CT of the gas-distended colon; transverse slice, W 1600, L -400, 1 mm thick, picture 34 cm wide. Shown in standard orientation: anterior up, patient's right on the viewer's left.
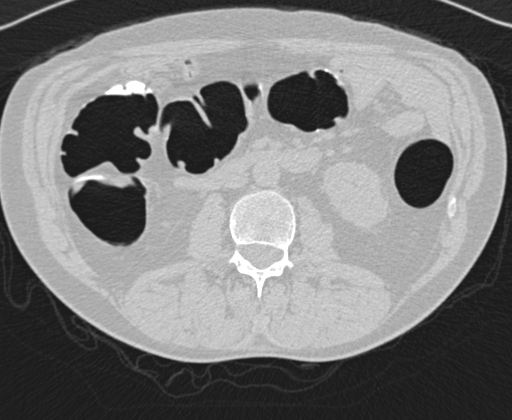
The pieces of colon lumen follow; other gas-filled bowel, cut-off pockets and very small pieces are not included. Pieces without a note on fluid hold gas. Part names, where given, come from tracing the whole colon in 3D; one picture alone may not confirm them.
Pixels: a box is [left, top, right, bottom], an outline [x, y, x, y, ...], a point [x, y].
Patient prone: fluid settles along the anterior wall.
Level: about 6 cm above the iliac crests. 6 separate pieces of colon lumen.
Transverse colon near the hepatic flexure, on the patient's right, at [62, 81, 157, 176]: 3.6 cm wide, about 10% fluid, tagged bright, near 710 HU, up to 11 mm deep, fluid at [105, 81, 151, 97]. Ascending colon near the hepatic flexure, on the patient's right, at [69, 178, 144, 243]: 3.5 cm wide, gas-filled; some tagged residue lies along the wall. Transverse colon, on the patient's right, at outline [218, 82, 237, 88, 246, 124, 225, 155, 215, 156, 213, 164, 204, 171, 191, 172, 183, 160, 178, 159, 176, 166, 169, 158, 167, 142, 172, 122, 161, 125, 163, 112, 171, 103, 187, 101, 211, 128, 201, 90]: 2.8 cm wide. Transverse colon, near the midline, at [245, 86, 257, 99]: 0.7 cm wide. Transverse colon, on the patient's left, at [268, 71, 347, 130]: 3.3 cm wide. Descending colon, on the patient's left, at [395, 140, 452, 206]: 3.4 cm wide.
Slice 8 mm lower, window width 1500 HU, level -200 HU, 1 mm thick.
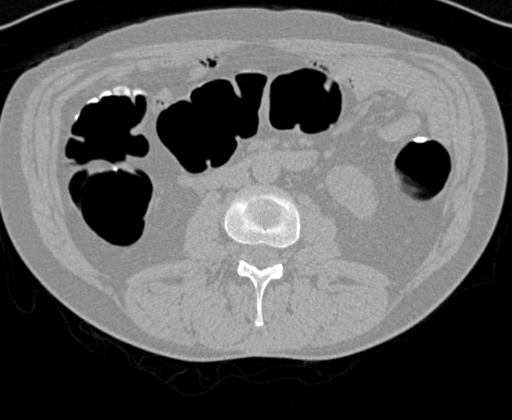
5 separate pieces of colon lumen.
Transverse colon near the hepatic flexure, on the patient's right, at [66, 87, 147, 163]: 3.4 cm wide, fluid fills about 10%, contrast-tagged, about 370 HU, fluid at [88, 87, 143, 104]. Ascending colon, on the patient's right, at [69, 170, 151, 245]: 4.2 cm wide. Transverse colon, on the patient's right, at outline [240, 74, 265, 77, 255, 132, 247, 137, 236, 134, 236, 145, 225, 162, 212, 166, 207, 158, 203, 170, 186, 169, 158, 134, 161, 112, 179, 101, 191, 103, 195, 89, 215, 80, 228, 81, 240, 99, 242, 93, 236, 80]: 3.9 cm wide. Transverse colon, on the patient's left, at [270, 69, 340, 132]: 3.3 cm wide. Descending colon, on the patient's left, at [396, 141, 449, 198]: 2.8 cm wide, gas, with bright residue at its wall.
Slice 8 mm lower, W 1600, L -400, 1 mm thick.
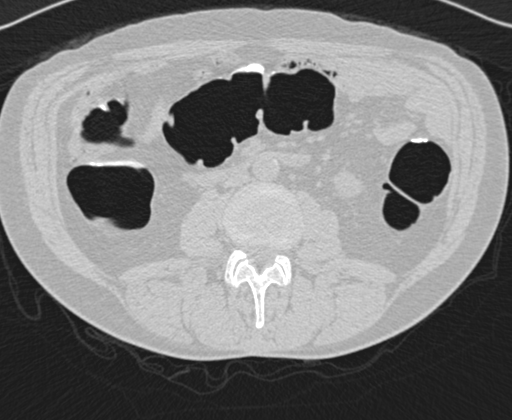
The open lumen of the colon shows in 5 places.
Ascending colon, on the patient's right, at [67, 161, 153, 228]: 3.7 cm wide, 5% of it is fluid, contrast-tagged, about 320 HU, up to 5 mm deep, fluid at [85, 161, 140, 168]. Transverse colon near the hepatic flexure, on the patient's right, at [83, 101, 126, 141]: 2.0 cm wide, almost all gas. Transverse colon, across the midline, at outline [254, 63, 264, 70, 264, 95, 276, 74, 294, 75, 307, 69, 325, 77, 334, 91, 331, 122, 311, 129, 309, 120, 304, 119, 300, 129, 279, 133, 266, 126, 264, 110, 259, 107, 254, 113, 258, 122, 256, 132, 240, 141, 231, 136, 231, 152, 221, 162, 213, 166, 205, 165, 202, 158, 189, 162, 164, 134, 165, 123, 171, 128, 175, 124, 171, 108, 203, 85, 215, 80, 230, 81, 240, 68]: 4.0 cm wide, under 5% fluid, tagged (620 HU), up to 9 mm deep, fluid at [238, 63, 264, 75]. Descending colon, on the patient's left, at outline [384, 184, 387, 184, 395, 192, 417, 207, 417, 216, 408, 226, 404, 228, 396, 228, 386, 220, 383, 209, 387, 195, 391, 191, 384, 188]: 1.9 cm wide. Descending colon, on the patient's left, at [390, 142, 449, 202]: 3.5 cm wide, gas-filled; some tagged residue lies along the wall.